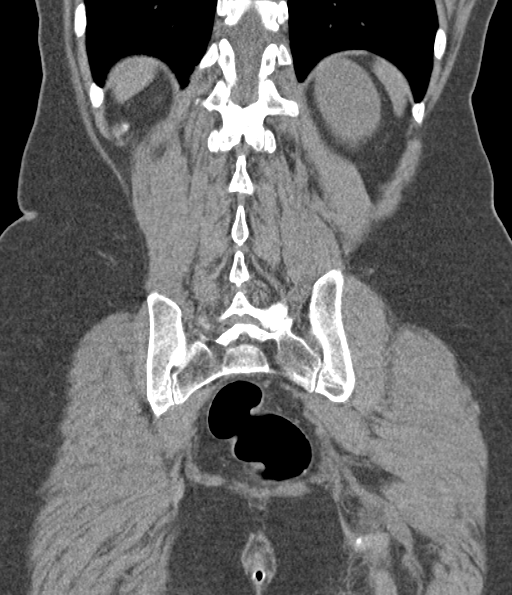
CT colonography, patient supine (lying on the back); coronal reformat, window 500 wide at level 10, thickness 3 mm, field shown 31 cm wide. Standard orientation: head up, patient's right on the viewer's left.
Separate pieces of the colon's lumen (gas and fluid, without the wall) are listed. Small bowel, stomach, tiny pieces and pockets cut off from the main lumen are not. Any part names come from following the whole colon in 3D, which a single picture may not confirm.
In pixels: boxes by their left, top, right and bottom edges, outlines as x,y pairs in turn, points as (x, y).
One piece of colon lumen.
Rectum near the sigmoid colon, near the midline, at outline (236,382,259,391,258,401,247,411,251,422,277,416,303,436,309,457,299,472,272,476,264,461,237,455,241,431,228,436,213,432,210,426,213,402,220,391): 2.8 cm wide, filled with gas.